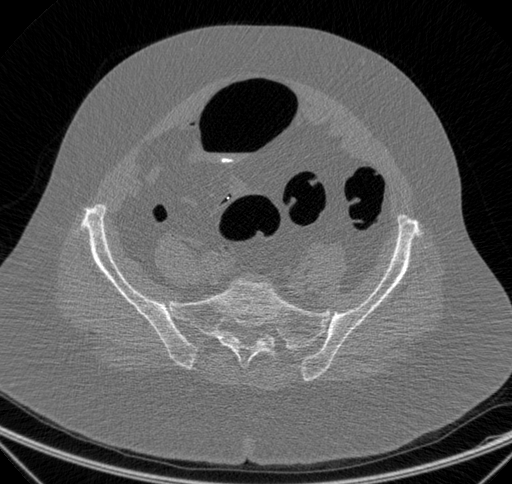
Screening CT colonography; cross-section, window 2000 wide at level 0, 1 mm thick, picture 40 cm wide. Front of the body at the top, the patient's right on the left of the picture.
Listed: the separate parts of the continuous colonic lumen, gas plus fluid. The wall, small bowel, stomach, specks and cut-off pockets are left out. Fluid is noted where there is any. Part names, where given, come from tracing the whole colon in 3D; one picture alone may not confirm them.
In pixels: boxes by their left, top, right and bottom edges, outlines as x,y pairs in turn, points as (x, y).
Patient supine (lying on the back): fluid settles along the posterior wall.
The slice lies about 4 cm below the top of the iliac crests. Colon lumen: 4 pieces.
1. Colon, near the midline: (l=200, t=79, r=296, b=164); 5.3 cm wide; fluid fills about 10%, up to 12 mm deep, fluid at (l=205, t=150, r=251, b=164).
2. Colon, near the midline: (l=220, t=196, r=279, b=239); 2.7 cm wide.
3. Colon, on the patient's left: outline (305,172,314,175,306,180,308,184,314,188,318,183,321,184,324,195,322,209,319,210,316,218,307,224,297,223,291,218,291,209,298,200,292,195,287,199,288,201,285,202,283,199,289,181); 2.0 cm wide.
4. Colon, on the patient's left: (l=345, t=168, r=383, b=228); 2.1 cm wide.